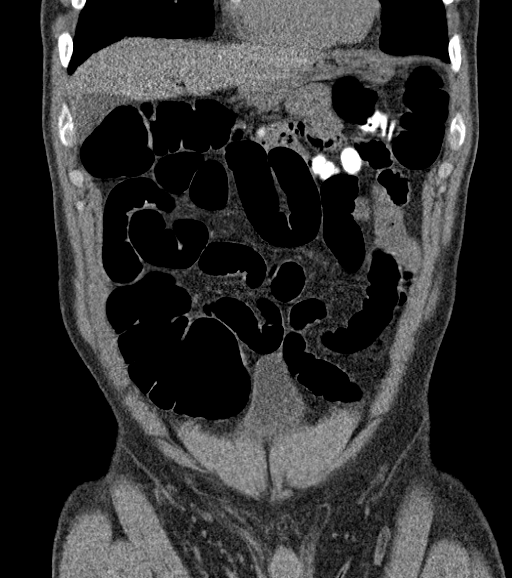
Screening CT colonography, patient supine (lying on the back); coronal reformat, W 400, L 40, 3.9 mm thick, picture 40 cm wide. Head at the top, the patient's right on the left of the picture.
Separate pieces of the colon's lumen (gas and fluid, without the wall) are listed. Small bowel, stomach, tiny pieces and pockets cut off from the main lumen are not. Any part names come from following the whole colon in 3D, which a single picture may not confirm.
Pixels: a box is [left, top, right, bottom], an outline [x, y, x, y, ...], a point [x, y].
The open lumen of the colon shows in 10 places.
1. Right colic (hepatic) flexure, on the patient's right: [83, 108, 152, 175]; 4.2 cm wide; gas only.
2. Cecum near the ascending colon, on the patient's right: outline [156, 275, 165, 277, 188, 297, 185, 310, 166, 322, 173, 325, 186, 320, 180, 342, 197, 321, 204, 319, 216, 321, 234, 338, 247, 379, 246, 398, 236, 412, 215, 417, 178, 412, 176, 398, 170, 407, 162, 407, 150, 396, 159, 379, 155, 377, 144, 390, 132, 377, 130, 366, 143, 360, 145, 354, 127, 361, 119, 339, 144, 322, 138, 316, 118, 330, 109, 315, 109, 301, 115, 291]; 5.9 cm wide; filled with gas.
3. Transverse colon near the right colic (hepatic) flexure, on the patient's right: [154, 102, 230, 153]; 2.6 cm wide; almost all gas.
4. Sigmoid colon, on the patient's left: outline [292, 334, 301, 338, 302, 352, 305, 355, 311, 356, 314, 361, 321, 361, 335, 367, 346, 376, 348, 384, 353, 387, 352, 396, 331, 399, 322, 392, 314, 393, 312, 388, 298, 378, 301, 373, 298, 370, 291, 370, 284, 346, 285, 340]; 2.3 cm wide; gas only.
5. Sigmoid colon, on the patient's left: [291, 302, 323, 326]; 1.5 cm wide; gas only.
6. Transverse colon, on the patient's left: [314, 158, 332, 176]; 0.9 cm wide; filled with fluid, contrast-tagged, about 800 HU.
7. Sigmoid colon, on the patient's left: outline [379, 256, 391, 259, 397, 274, 393, 284, 396, 297, 390, 308, 390, 317, 365, 345, 345, 351, 339, 349, 329, 340, 337, 332, 346, 331, 350, 322, 364, 312, 364, 303, 371, 299, 369, 289, 373, 285, 370, 276, 372, 266]; 2.1 cm wide; no fluid.
8. Descending colon, on the patient's left: [335, 81, 370, 119]; 2.3 cm wide; filled with gas.
9. Transverse colon, on the patient's left: [343, 150, 358, 170]; 1.2 cm wide; filled with fluid, tagged (1040 HU).
10. Transverse colon near the splenic flexure, on the patient's left: outline [420, 72, 432, 75, 438, 82, 431, 87, 445, 94, 446, 112, 444, 118, 439, 119, 442, 132, 435, 157, 428, 165, 413, 168, 400, 161, 394, 147, 402, 134, 415, 131, 405, 125, 403, 117, 413, 116, 416, 112, 407, 104, 406, 94, 411, 80]; 2.8 cm wide; gas only.